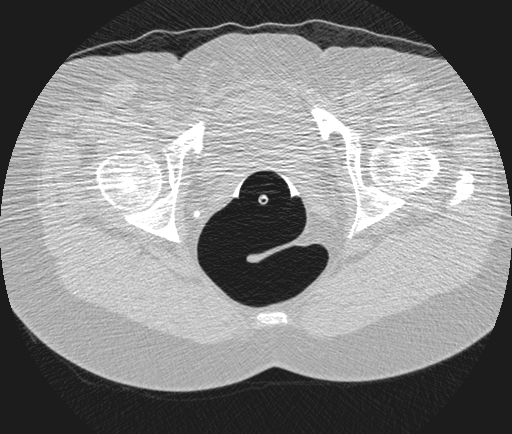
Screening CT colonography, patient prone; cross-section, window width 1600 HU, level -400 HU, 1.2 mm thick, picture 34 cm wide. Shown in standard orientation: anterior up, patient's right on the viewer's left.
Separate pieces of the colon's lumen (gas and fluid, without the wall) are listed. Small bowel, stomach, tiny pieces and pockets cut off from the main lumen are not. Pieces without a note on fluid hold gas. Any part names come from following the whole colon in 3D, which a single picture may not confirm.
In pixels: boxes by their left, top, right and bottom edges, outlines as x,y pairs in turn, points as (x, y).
The slice lies about 13 cm below the top of the iliac crests. The open lumen of the colon shows in one place.
1. Rectum near the sigmoid colon, across the midline: outline (264,171,279,176,276,177,284,181,290,192,291,185,295,188,305,222,295,238,261,252,251,252,245,260,259,263,282,250,313,244,326,250,327,259,319,274,295,295,256,306,234,299,206,273,199,263,198,243,211,217,240,198,240,189,249,176); 4.4 cm wide; a little fluid, contrast-tagged, about 1270 HU, up to 9 mm deep, fluid at (l=290, t=185, r=298, b=197).